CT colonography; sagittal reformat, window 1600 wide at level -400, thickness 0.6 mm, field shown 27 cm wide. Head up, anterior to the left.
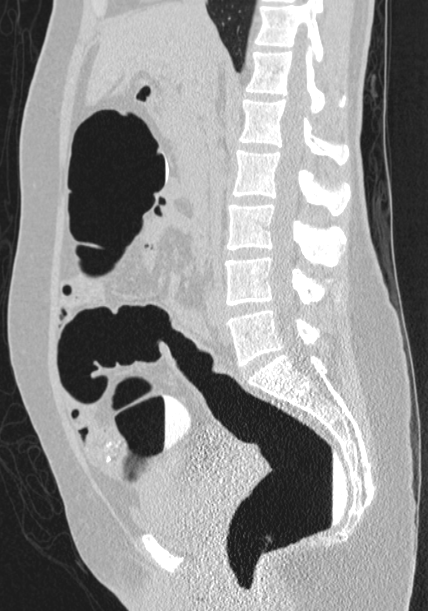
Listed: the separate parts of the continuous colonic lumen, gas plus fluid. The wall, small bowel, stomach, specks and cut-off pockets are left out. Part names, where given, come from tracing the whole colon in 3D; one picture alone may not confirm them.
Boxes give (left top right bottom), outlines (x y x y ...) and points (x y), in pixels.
The fluid lies against the back wall of the bowel, so the patient is supine (lying on the back).
The plane lies in the midline. Colon lumen: 4 pieces.
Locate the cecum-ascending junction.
Outline (132 378 146 381 150 386 148 391 141 394 134 400 126 403 125 405 114 408 113 397 116 392 117 386 122 381), 1.3 cm wide, no fluid; cecum near the ascending colon, (115 395 189 457), 3.3 cm wide, about 35% fluid, tagged bright, near 460 HU, up to 18 mm deep, fluid at (161 395 189 452).
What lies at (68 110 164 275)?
Transverse colon running into the hepatic flexure, 5.6 cm wide, gas-filled; some tagged residue lies along the wall.
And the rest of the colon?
Stretch from the rectum to the sigmoid colon, outline (147 305 163 310 173 330 208 353 212 372 229 376 245 393 325 441 344 472 350 498 337 525 262 549 248 588 230 565 227 537 242 501 273 468 256 442 236 437 215 417 168 344 156 341 155 360 116 360 113 366 93 360 97 368 89 377 106 379 94 401 78 400 62 383 59 341 81 311 106 307 115 315 122 306), 5.0 cm wide, fluid fills about 5%, contrast-tagged, about 710 HU, up to 13 mm deep, fluid at (330 454 350 525).